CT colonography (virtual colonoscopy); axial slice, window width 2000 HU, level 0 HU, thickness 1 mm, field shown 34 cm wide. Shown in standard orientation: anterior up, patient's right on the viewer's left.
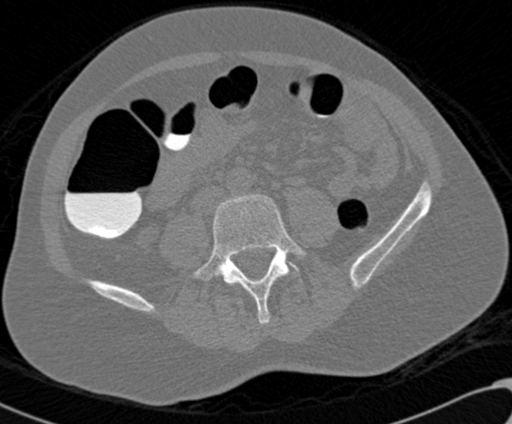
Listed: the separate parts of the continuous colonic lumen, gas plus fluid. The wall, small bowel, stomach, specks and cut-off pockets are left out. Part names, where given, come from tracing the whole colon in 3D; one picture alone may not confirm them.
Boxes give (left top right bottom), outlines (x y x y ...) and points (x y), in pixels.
Patient supine: fluid settles along the back wall.
Level: about 1 cm below the top of the iliac crests. 6 separate pieces of colon lumen.
Ascending colon, on the patient's right, at (65 109 158 238): 4.8 cm wide, about 35% fluid, tagged (740 HU), up to 33 mm deep, fluid at (65 189 140 238). Cecum-ascending junction, on the patient's right, at outline (138 100 150 101 155 104 162 112 163 122 162 130 159 136 131 108 131 104): 1.4 cm wide, no fluid. Transverse colon, on the patient's right, at outline (188 104 193 105 193 125 190 131 191 135 189 141 180 150 170 149 164 144 165 137 167 134 172 132 173 118 175 115): 1.4 cm wide, about 45% fluid, tagged (1020 HU), up to 13 mm deep, fluid at (164 131 191 150). Transverse colon, near the midline, at (209 66 256 107): 1.9 cm wide, gas only. Transverse colon, on the patient's left, at (311 75 341 113): 1.9 cm wide, gas-filled, no fluid. Sigmoid colon, on the patient's left, at (338 200 366 228): 1.7 cm wide, gas-filled, no fluid.